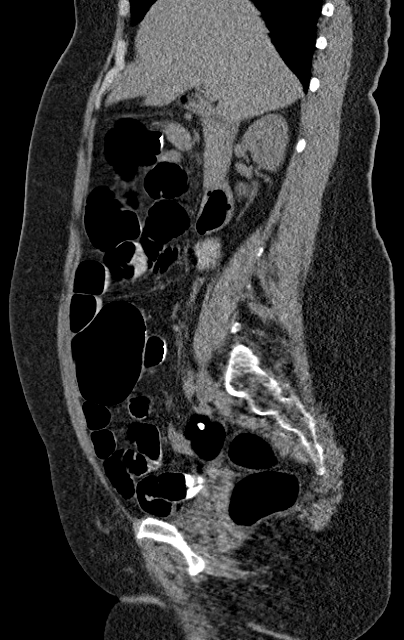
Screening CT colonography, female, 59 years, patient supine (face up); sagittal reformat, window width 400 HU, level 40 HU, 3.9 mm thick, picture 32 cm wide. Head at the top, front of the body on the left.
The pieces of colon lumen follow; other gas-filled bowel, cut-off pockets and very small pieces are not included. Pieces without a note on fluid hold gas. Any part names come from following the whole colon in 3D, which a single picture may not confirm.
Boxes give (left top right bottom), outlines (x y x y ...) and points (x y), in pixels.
The plane lies 4 cm right of the midline. Colon lumen: 7 pieces.
Cecum at (77 302 144 402): 4.8 cm wide. Transverse colon at (85 201 138 248): 3.1 cm wide. Transverse colon at (89 190 108 200): 0.7 cm wide. Hepatic flexure at (107 121 159 169): 3.0 cm wide, gas-filled; some tagged residue lies along the wall. Upper rectum or lowest sigmoid colon at (197 425 221 455): 1.6 cm wide. Upper rectum or lowest sigmoid colon at (231 437 270 466): 2.1 cm wide. Rectum at (231 473 295 522): 3.1 cm wide.